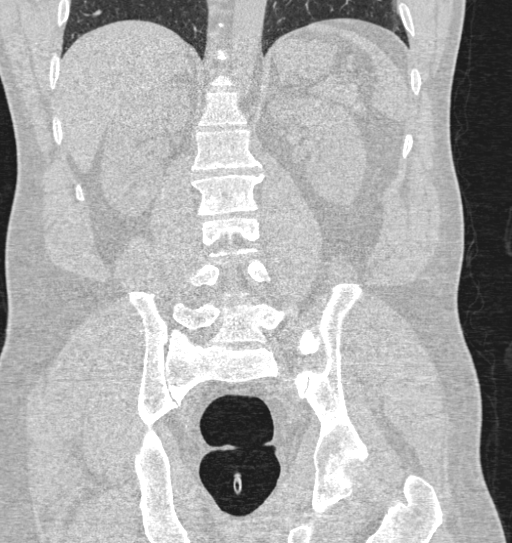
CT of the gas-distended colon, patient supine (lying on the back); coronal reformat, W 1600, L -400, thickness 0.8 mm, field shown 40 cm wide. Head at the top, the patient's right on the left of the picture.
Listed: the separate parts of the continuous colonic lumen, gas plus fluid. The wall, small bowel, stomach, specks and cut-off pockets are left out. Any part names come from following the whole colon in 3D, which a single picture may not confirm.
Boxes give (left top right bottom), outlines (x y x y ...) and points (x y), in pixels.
One piece of colon lumen.
1. Rectum, near the midline: (200 395 279 514); 4.8 cm wide; gas only.